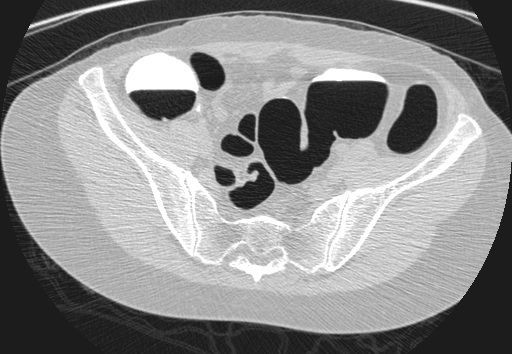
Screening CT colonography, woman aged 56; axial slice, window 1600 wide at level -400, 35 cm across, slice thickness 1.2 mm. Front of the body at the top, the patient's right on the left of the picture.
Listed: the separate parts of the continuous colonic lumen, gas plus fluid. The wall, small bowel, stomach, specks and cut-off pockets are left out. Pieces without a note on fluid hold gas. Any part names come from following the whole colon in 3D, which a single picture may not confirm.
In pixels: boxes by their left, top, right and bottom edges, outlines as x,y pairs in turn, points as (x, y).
Patient prone (face down): fluid settles along the front wall.
Height: about 6 cm below the iliac crests. 3 separate pieces of colon lumen.
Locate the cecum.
On the patient's right, (l=129, t=53, r=196, b=119), 4.1 cm wide, 60% of it is fluid, contrast-tagged, about 990 HU, up to 28 mm deep, fluid at (l=129, t=53, r=196, b=93).
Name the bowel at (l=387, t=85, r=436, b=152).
Sigmoid colon near the descending colon, 2.4 cm wide.
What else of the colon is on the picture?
Transverse colon, on the patient's left, outline (330,69,357,70,381,77,386,89,381,116,366,136,342,137,333,129,334,139,320,164,314,165,298,182,279,180,258,140,261,110,269,101,289,100,300,119,298,148,305,151,309,146,305,114,308,90,314,78), 4.3 cm wide, fluid fills about 10%, tagged (890 HU), up to 10 mm deep, fluid at (l=313, t=69, r=384, b=83).